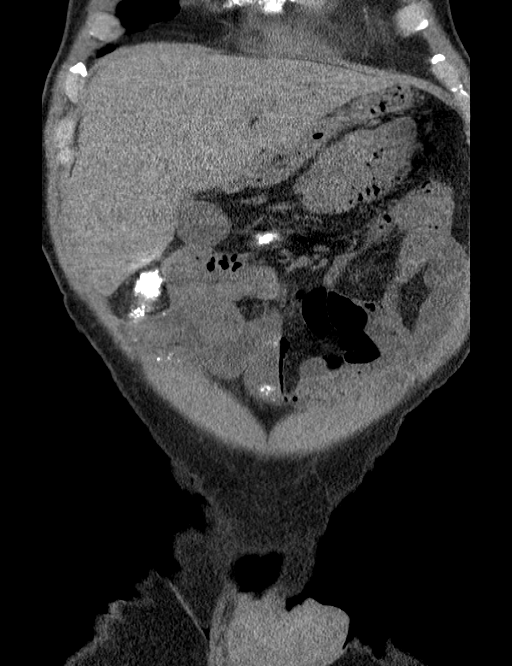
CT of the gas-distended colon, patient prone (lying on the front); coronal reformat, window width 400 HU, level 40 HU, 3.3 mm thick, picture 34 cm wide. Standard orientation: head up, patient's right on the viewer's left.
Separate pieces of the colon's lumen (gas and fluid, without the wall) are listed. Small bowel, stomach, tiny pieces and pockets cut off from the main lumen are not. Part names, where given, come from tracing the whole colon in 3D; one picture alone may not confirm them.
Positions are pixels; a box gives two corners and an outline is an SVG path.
Colon lumen: 2 pieces.
Cecum, on the patient's right, at x1=124 y1=299 x2=153 y2=323: 1.3 cm wide, filled with fluid. Cecum, on the patient's right, at x1=140 y1=272 x2=154 y2=290: 0.9 cm wide, fluid-filled, almost no gas, tagged bright, near 1260 HU.